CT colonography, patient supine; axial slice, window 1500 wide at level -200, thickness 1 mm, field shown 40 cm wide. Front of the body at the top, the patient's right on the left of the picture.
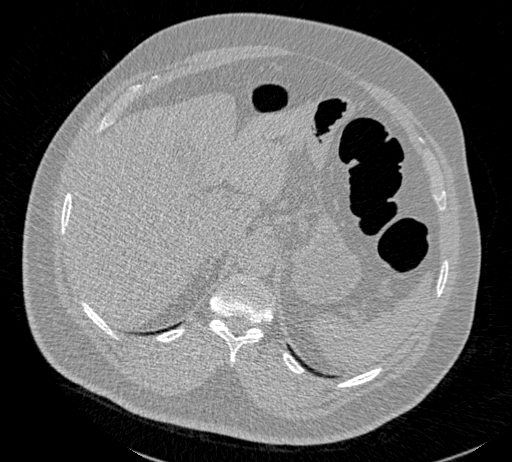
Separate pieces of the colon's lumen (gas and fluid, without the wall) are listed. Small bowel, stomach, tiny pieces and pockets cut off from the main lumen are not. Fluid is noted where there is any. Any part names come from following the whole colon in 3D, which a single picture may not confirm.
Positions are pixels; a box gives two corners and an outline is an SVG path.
Level: about 15 cm above the iliac crests. 3 separate pieces of colon lumen.
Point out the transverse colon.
Near the midline, x1=253 y1=85 x2=286 y2=111, 2.0 cm wide; left colic (splenic) flexure running into the transverse colon, on the patient's left, x1=339 y1=118 x2=403 y2=234, 3.5 cm wide.
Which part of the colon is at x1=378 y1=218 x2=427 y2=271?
Descending colon near the left colic (splenic) flexure, 3.5 cm wide.